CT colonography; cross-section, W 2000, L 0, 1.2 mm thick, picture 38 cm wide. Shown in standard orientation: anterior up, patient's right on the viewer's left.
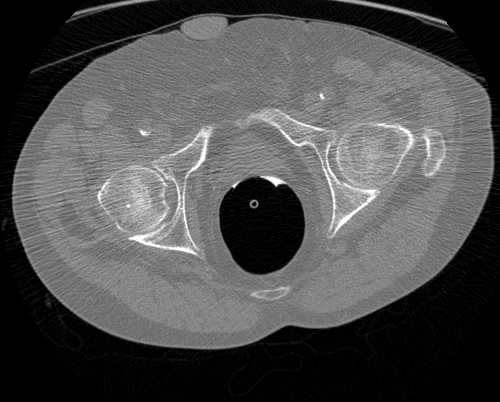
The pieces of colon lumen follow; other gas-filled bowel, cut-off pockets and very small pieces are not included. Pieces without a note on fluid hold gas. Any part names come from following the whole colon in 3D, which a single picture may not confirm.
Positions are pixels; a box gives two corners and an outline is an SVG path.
Position: prone (lying on the front), as the fluid layers on the anterior side.
The slice lies about 16 cm below the top of the iliac crests. Colon lumen: one piece.
Rectum at x1=220 y1=176 x2=304 y2=273: 6.3 cm wide, under 5% fluid, tagged (1010 HU), fluid at x1=261 y1=176 x2=285 y2=187.